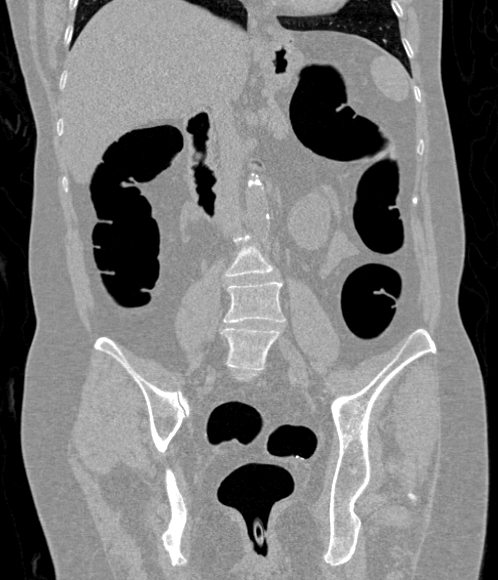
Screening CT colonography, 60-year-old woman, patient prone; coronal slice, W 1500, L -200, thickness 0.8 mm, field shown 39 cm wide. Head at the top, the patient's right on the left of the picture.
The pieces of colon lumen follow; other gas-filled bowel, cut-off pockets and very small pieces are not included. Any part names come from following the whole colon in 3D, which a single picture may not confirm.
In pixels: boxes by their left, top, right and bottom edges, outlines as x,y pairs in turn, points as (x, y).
7 separate pieces of colon lumen.
Right colic (hepatic) flexure running into the ascending colon, on the patient's right, at outline (165,125,176,128,182,137,182,147,169,164,148,180,138,181,130,175,127,179,131,181,119,182,122,188,136,188,145,198,158,231,158,275,151,288,139,289,148,293,149,300,126,306,108,291,101,275,116,273,99,269,95,259,94,248,101,246,93,243,94,227,97,223,111,224,113,220,98,217,90,185,111,144,133,130): 4.5 cm wide, filled with gas. Sigmoid colon, near the midline, at (l=207, t=402, r=261, b=444): 2.8 cm wide, no fluid. Rectum, near the midline, at outline (253,463,281,467,290,474,293,483,292,491,271,505,265,529,258,516,252,522,252,535,256,544,261,547,265,541,264,555,254,548,242,513,218,498,222,482,236,469): 3.9 cm wide, gas-filled, no fluid. Sigmoid colon, on the patient's left, at (l=268, t=425, r=316, b=458): 2.3 cm wide, gas only. Descending colon running into the splenic flexure, on the patient's left, at outline (311,66,330,67,339,75,345,101,335,112,349,107,354,112,352,119,360,116,373,123,384,139,379,150,338,160,314,152,298,138,290,118,290,105,301,71): 3.6 cm wide, filled with gas. Descending colon, on the patient's left, at (l=341, t=263, r=400, b=337): 3.4 cm wide, no fluid. Descending colon, on the patient's left, at (l=353, t=160, r=402, b=253): 3.3 cm wide, filled with gas.